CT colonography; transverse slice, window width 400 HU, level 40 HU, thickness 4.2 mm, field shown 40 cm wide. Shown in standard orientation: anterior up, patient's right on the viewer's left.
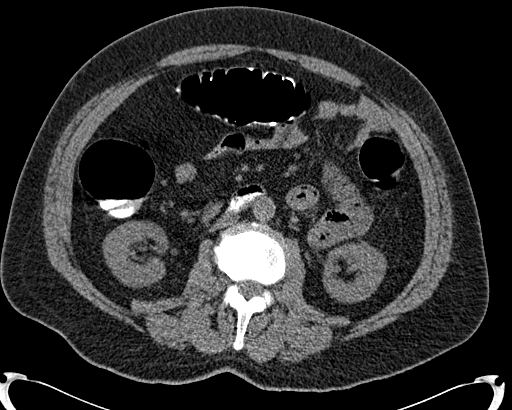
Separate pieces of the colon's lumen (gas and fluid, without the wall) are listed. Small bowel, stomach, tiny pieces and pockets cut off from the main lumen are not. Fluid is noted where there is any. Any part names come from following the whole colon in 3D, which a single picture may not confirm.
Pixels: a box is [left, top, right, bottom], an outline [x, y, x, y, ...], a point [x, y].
Position: supine (lying on the back), as the fluid layers on the posterior side.
Height: about 6 cm above the iliac crests. 3 separate pieces of colon lumen.
1. Ascending colon, on the patient's right: [80, 141, 153, 219]; 4.8 cm wide; about 15% fluid, tagged bright, near 420 HU, up to 19 mm deep, fluid at [99, 196, 141, 219].
2. Transverse colon, across the midline: [183, 69, 303, 124]; 3.7 cm wide; gas, with bright residue at its wall.
3. Descending colon, on the patient's left: [361, 139, 401, 176]; 2.4 cm wide.